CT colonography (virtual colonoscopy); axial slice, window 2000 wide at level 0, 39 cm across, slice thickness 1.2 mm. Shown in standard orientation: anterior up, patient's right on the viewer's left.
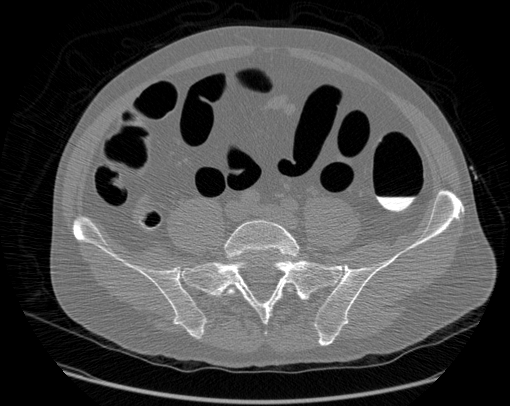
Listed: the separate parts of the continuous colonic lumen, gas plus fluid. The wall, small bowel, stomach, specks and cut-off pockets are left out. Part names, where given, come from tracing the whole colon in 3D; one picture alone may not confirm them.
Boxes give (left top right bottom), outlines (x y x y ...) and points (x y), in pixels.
Position: supine, as the fluid layers on the posterior side.
Level: about 5 cm below the iliac crests. Colon lumen: 2 pieces.
1. Cecum, on the patient's right: (105 127 146 167); 2.3 cm wide; gas-filled, no fluid.
2. Sigmoid-descending junction, on the patient's left: (373 132 422 212); 3.7 cm wide; fluid fills about 15%, tagged bright, near 1040 HU, up to 14 mm deep, fluid at (377 195 414 212).